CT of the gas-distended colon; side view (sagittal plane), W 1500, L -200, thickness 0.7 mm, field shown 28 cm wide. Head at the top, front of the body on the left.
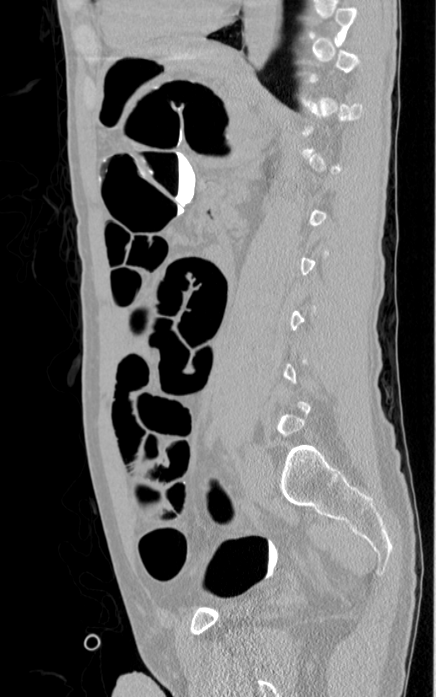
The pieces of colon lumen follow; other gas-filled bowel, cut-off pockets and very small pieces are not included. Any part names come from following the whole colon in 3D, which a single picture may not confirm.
Boxes give (left top right bottom), outlines (x y x y ...) and points (x y), in pixels.
The fluid lies against the back wall of the bowel, so the patient is supine.
The plane lies 3 cm left of the midline. The open lumen of the colon shows in 7 places.
1. Transverse colon: (102 152 194 231); 3.1 cm wide; about 15% fluid, contrast-tagged, about 1370 HU, up to 14 mm deep, fluid at (174 154 194 214).
2. Transverse colon: (125 81 228 154); 3.0 cm wide; a trace of fluid.
3. Sigmoid colon: (137 487 158 501); 0.9 cm wide; gas only.
4. Sigmoid colon: (139 529 186 579); 2.9 cm wide; gas only.
5. Sigmoid colon: (145 435 157 458); 0.8 cm wide; filled with gas.
6. Sigmoid colon: (205 536 276 596); 3.2 cm wide; about 10% fluid, tagged bright, near 1030 HU, up to 8 mm deep, fluid at (265 541 276 577).
7. Sigmoid colon: (208 483 232 521); 1.4 cm wide; filled with gas.